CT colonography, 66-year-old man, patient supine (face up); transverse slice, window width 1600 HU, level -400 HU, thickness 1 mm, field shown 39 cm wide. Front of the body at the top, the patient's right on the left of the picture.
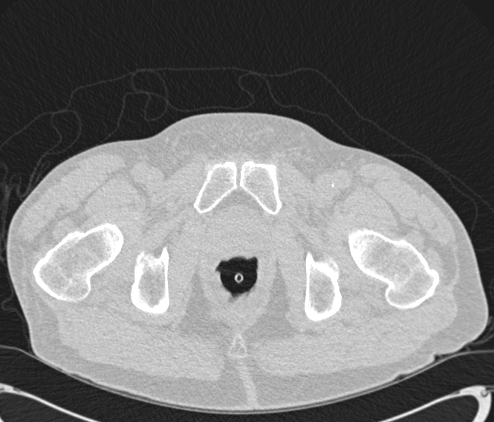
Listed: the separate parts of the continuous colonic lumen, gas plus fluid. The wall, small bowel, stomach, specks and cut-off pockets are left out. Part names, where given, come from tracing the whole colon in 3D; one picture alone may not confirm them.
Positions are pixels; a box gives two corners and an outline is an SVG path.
Level: about 18 cm below the iliac crests. The open lumen of the colon shows in one place.
Rectum, near the midline, at x1=218 y1=258 x2=256 y2=294: 2.6 cm wide, filled with gas.